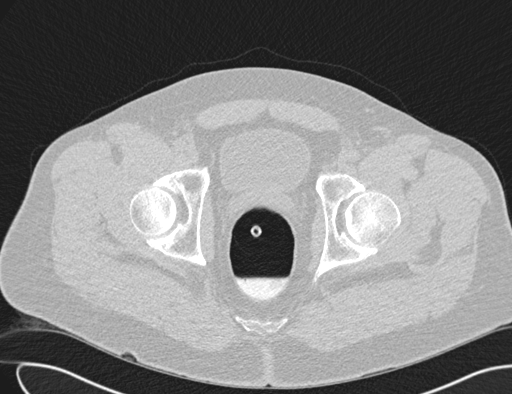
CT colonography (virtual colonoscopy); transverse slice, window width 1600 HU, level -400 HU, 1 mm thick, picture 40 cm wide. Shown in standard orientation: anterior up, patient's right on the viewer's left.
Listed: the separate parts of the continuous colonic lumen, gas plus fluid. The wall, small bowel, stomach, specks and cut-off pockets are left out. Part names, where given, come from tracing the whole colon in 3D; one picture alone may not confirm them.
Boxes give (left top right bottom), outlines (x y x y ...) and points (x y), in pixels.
Position: supine, as the fluid layers on the posterior side.
The slice lies about 14 cm below the iliac crests. Colon lumen: one piece.
1. Rectum, near the midline: (230 209 293 300); 4.9 cm wide; 20% of it is fluid, tagged bright, near 310 HU, up to 20 mm deep, fluid at (235 275 289 300).